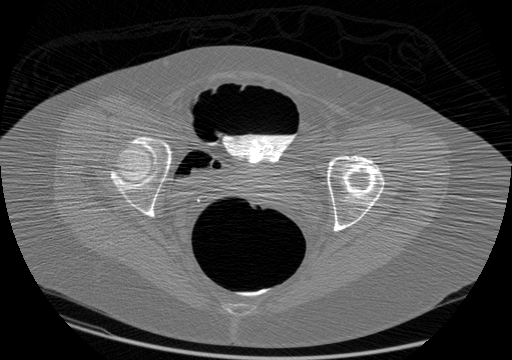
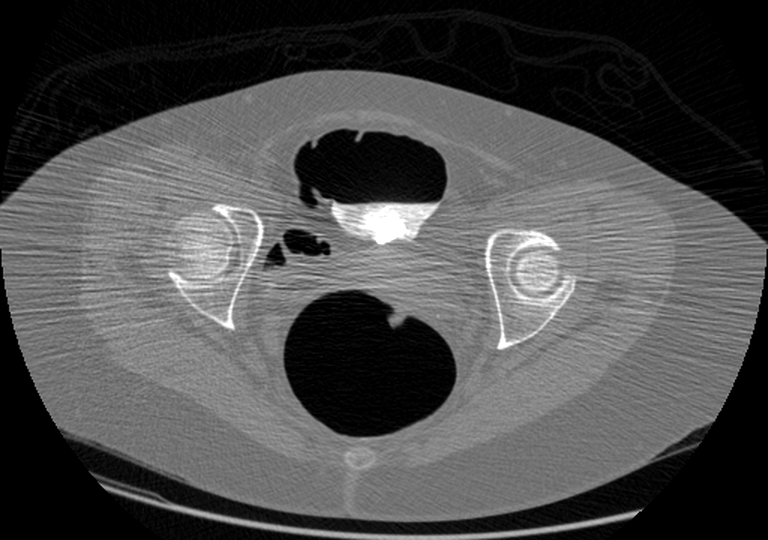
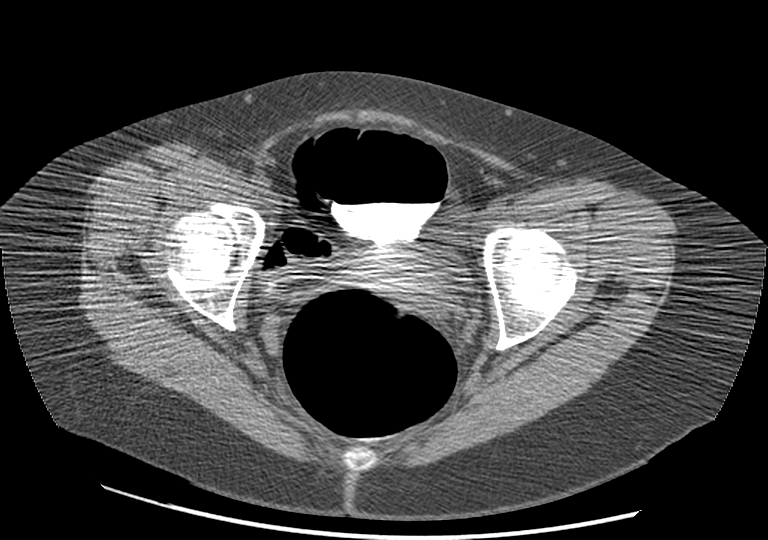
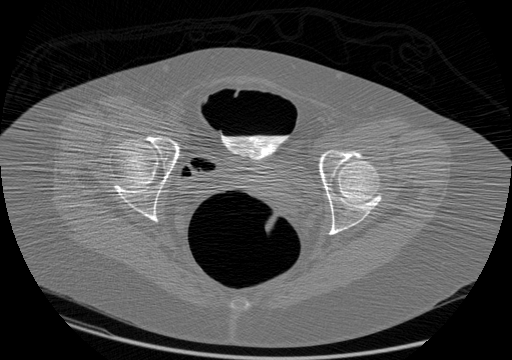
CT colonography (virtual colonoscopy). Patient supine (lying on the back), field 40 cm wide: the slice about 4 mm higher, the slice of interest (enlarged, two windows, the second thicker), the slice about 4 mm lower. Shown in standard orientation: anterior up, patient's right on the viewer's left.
The slice lies about 12 cm below the top of the iliac crests.
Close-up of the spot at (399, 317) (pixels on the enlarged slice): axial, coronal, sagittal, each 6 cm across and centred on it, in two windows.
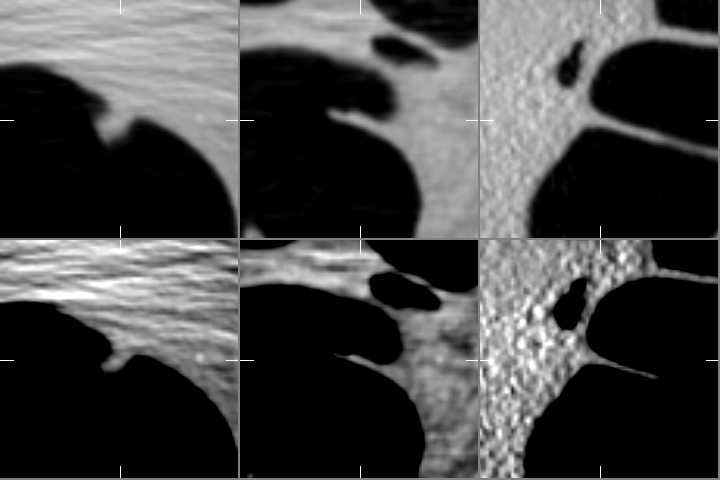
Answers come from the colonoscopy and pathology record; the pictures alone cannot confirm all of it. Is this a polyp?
Likely a fold or residue; no polyp is recorded here or elsewhere in this colon.